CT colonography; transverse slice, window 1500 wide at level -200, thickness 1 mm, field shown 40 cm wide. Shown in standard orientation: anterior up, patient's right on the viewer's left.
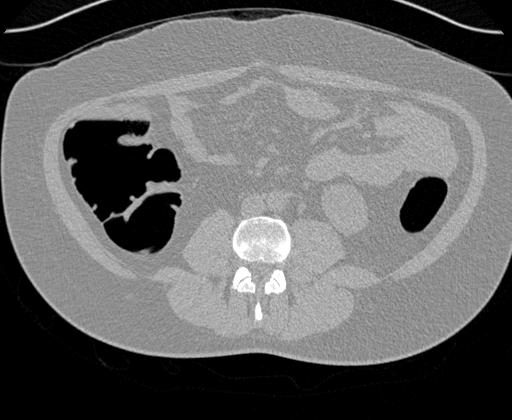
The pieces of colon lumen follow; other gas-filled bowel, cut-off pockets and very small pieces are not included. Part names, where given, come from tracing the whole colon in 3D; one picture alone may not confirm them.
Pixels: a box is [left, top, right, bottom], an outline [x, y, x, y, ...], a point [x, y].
Patient prone: fluid settles along the front wall.
The slice lies about 3 cm above the iliac crests. The open lumen of the colon shows in 3 places.
1. Cecum near the ascending colon, on the patient's right: outline [122, 102, 146, 107, 149, 118, 143, 123, 148, 125, 143, 134, 127, 131, 116, 142, 126, 147, 150, 145, 147, 159, 159, 149, 168, 150, 180, 176, 175, 181, 147, 180, 140, 195, 129, 195, 131, 202, 123, 210, 111, 211, 101, 220, 94, 212, 98, 205, 94, 202, 91, 206, 77, 188, 72, 167, 78, 160, 72, 156, 66, 159, 64, 139, 88, 110]; 4.8 cm wide; 15% of it is fluid, not tagged, about 20 HU, up to 16 mm deep, fluid at [79, 102, 149, 122].
2. Ascending colon, on the patient's right: outline [165, 193, 178, 194, 180, 203, 169, 204, 175, 212, 170, 236, 162, 247, 155, 251, 151, 251, 152, 246, 129, 250, 109, 236, 104, 226, 106, 222, 122, 217, 126, 223, 148, 197]; 3.3 cm wide; gas-filled, no fluid.
3. Descending colon, on the patient's left: [400, 177, 446, 231]; 2.6 cm wide; gas-filled, no fluid.